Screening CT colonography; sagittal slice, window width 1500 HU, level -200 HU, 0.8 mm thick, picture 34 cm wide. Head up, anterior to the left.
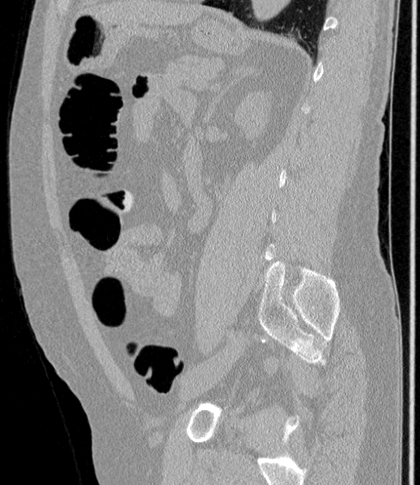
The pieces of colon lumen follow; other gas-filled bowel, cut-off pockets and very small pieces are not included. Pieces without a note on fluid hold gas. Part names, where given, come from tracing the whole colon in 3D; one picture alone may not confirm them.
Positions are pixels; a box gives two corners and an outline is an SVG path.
Position: supine, as the fluid layers on the posterior side.
The plane lies 4 cm left of the midline. 5 separate pieces of colon lumen.
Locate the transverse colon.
x1=59 y1=74 x2=122 y2=170, 3.9 cm wide; x1=69 y1=199 x2=119 y2=249, 2.9 cm wide; x1=108 y1=191 x2=131 y2=209, 1.4 cm wide, fluid fills about 45%, tagged (300 HU), up to 9 mm deep, fluid at x1=121 y1=191 x2=131 y2=209.
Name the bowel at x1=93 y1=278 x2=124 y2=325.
Sigmoid colon, 2.5 cm wide.
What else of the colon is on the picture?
Sigmoid colon, outline M149 345L174 349L176 355L171 359L174 368L177 369L180 363L182 364L180 371L174 376L168 390L165 392L159 391L151 383H147V380H150L153 374V369L150 365L147 367L144 375L140 374L135 368L134 364L137 356L145 346Z, 1.9 cm wide.